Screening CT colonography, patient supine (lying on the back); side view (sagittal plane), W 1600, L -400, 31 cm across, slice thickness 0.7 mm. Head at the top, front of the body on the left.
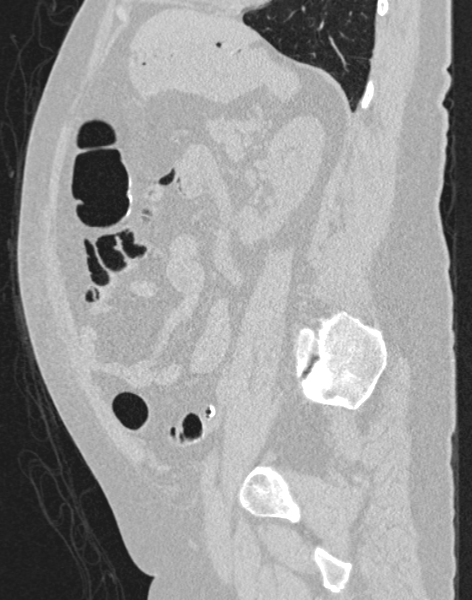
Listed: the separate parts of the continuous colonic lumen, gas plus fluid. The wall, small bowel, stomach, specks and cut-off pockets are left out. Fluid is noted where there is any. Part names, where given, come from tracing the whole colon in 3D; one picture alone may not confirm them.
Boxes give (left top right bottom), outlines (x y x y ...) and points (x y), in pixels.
The plane lies 5 cm left of the midline. Colon lumen: 4 pieces.
Transverse colon at (72 150 128 226): 3.5 cm wide, gas-filled; some tagged residue lies along the wall. Transverse colon at (78 121 114 147): 1.6 cm wide. Sigmoid colon at (113 393 147 428): 1.9 cm wide. Sigmoid colon at (183 413 200 437): 1.1 cm wide.